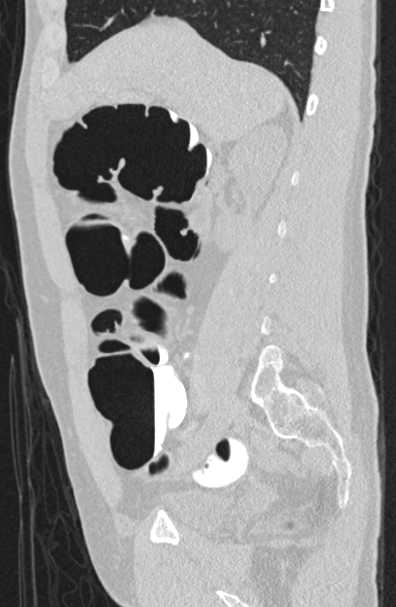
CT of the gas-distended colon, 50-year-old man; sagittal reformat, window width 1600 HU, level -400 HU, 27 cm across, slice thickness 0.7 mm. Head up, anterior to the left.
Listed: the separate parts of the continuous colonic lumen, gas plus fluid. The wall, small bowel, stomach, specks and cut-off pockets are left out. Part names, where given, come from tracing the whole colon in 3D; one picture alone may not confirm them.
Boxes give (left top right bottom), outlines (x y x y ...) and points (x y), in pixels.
Patient supine: fluid settles along the back wall.
The plane lies 4 cm right of the midline. 5 separate pieces of colon lumen.
1. Hepatic flexure running into the ascending colon: (54 104 211 202); 4.3 cm wide; a little fluid, tagged (1190 HU), up to 6 mm deep, fluid at (188 125 196 145) and (205 148 211 173).
2. Transverse colon: (66 226 164 295); 3.6 cm wide; gas-filled, no fluid.
3. Cecum: (89 354 186 469); 4.8 cm wide; fluid fills about 25%, tagged (1410 HU), up to 25 mm deep, fluid at (150 367 186 455).
4. Cecum: (99 340 128 352); 0.8 cm wide; gas-filled, no fluid.
5. Upper cecum or lowest ascending colon: (135 299 162 331); 1.4 cm wide; gas only.